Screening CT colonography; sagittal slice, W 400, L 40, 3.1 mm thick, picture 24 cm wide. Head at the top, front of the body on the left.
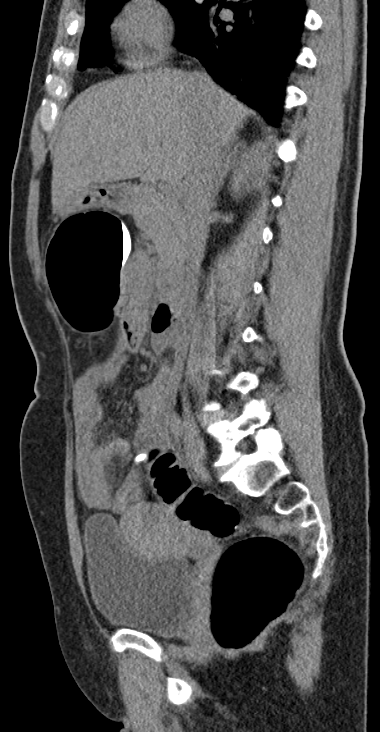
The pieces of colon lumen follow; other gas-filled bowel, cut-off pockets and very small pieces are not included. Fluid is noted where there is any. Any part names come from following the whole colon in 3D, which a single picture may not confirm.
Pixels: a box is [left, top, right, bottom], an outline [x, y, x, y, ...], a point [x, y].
Patient supine (lying on the back): fluid settles along the back wall.
The plane lies 3 cm right of the midline. Colon lumen: 5 pieces.
Transverse colon near the right colic (hepatic) flexure at [47, 212, 130, 329]: 4.5 cm wide, 5% of it is fluid, contrast-tagged, about 1170 HU, up to 6 mm deep, fluid at [121, 224, 130, 263]. Sigmoid colon at [152, 454, 172, 472]: 0.6 cm wide. Sigmoid colon at outline [175, 467, 175, 470, 177, 472, 182, 470, 183, 471, 183, 475, 188, 481, 188, 484, 170, 501, 166, 501, 164, 495, 159, 492, 159, 488, 155, 484, 155, 482, 163, 473, 172, 470]: 1.5 cm wide. Sigmoid colon at outline [195, 489, 200, 490, 200, 498, 206, 498, 210, 495, 213, 499, 218, 500, 223, 507, 233, 509, 236, 514, 236, 521, 228, 533, 216, 534, 210, 528, 200, 528, 194, 524, 192, 517, 187, 516, 185, 519, 179, 515, 178, 509]: 1.9 cm wide. Rectum at [213, 539, 300, 645]: 4.8 cm wide.